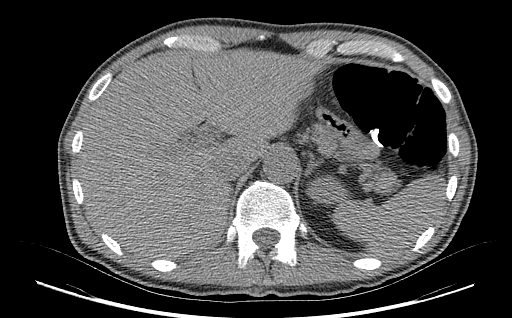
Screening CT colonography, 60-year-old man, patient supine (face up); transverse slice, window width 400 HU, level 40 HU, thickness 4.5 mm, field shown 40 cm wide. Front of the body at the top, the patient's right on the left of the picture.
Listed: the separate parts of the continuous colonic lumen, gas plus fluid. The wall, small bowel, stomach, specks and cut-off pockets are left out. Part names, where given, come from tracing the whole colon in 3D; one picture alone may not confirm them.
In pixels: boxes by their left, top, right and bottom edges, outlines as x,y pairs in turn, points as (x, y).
Level: about 16 cm above the top of the iliac crests. The open lumen of the colon shows in one place.
1. Splenic flexure running into the transverse colon, on the patient's left: outline (346,65,379,69,387,75,401,73,415,80,413,85,420,90,414,96,414,108,425,89,430,91,429,99,435,98,444,114,445,144,436,151,442,154,431,159,435,162,418,163,401,152,409,147,406,142,418,134,416,121,408,126,396,146,380,141,378,126,365,130,358,125,354,115,342,106,334,88,335,74); 4.2 cm wide; gas, with bright residue at its wall.